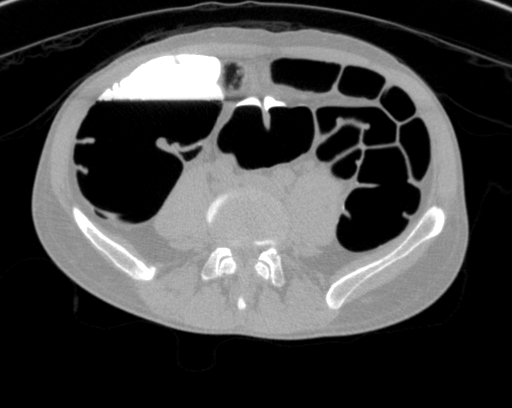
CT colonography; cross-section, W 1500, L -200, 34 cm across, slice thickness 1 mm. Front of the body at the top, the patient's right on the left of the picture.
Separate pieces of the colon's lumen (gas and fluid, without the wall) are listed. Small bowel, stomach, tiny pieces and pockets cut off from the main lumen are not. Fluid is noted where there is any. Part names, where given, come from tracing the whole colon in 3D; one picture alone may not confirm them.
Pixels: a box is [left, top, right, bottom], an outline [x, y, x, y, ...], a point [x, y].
The fluid lies against the front wall of the bowel, so the patient is prone (face down).
Height: about 2 cm below the top of the iliac crests. Colon lumen: 3 pieces.
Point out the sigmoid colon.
Near the midline, [218, 97, 313, 168], 4.4 cm wide, about 10% fluid, tagged (710 HU), up to 10 mm deep, fluid at [236, 97, 287, 111].
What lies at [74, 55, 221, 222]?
Cecum near the ascending colon, 5.3 cm wide, 30% of it is fluid, contrast-tagged, about 940 HU, up to 35 mm deep, fluid at [98, 55, 221, 106].
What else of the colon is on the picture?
Junction of the sigmoid and descending colon, on the patient's left, outline [394, 147, 403, 157, 406, 182, 419, 192, 417, 206, 411, 213, 401, 212, 407, 222, 393, 237, 371, 248, 349, 249, 337, 235, 341, 216, 351, 218, 345, 205, 347, 198, 355, 189, 380, 185, 358, 180, 365, 151], 3.5 cm wide.